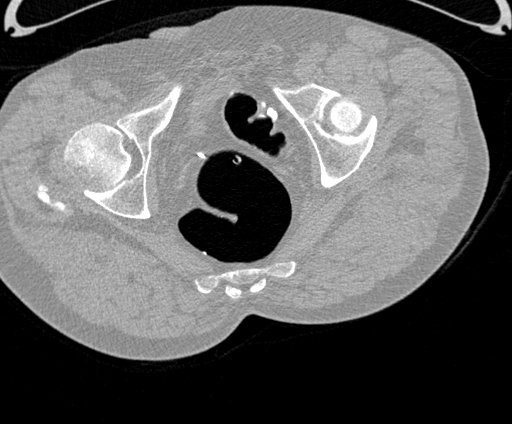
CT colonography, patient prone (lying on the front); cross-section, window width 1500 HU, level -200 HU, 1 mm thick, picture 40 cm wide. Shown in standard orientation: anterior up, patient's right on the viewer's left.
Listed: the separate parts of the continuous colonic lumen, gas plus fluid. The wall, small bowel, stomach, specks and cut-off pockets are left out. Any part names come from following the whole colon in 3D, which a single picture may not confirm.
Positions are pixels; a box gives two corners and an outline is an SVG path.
Height: about 14 cm below the iliac crests. 2 separate pieces of colon lumen.
Rectum near the sigmoid colon, near the midline, at x1=179 y1=152 x2=290 y2=261: 4.2 cm wide, no fluid. Sigmoid colon, near the midline, at outline M239 94L248 96L255 101L256 109L246 118L248 124L268 118L272 124L268 135L270 137L278 133L283 135V142L277 146L276 153L272 154L269 150H263L253 142L250 143L246 139L238 137L231 129L225 118V107L228 100Z: 1.9 cm wide, gas-filled; some tagged residue lies along the wall.
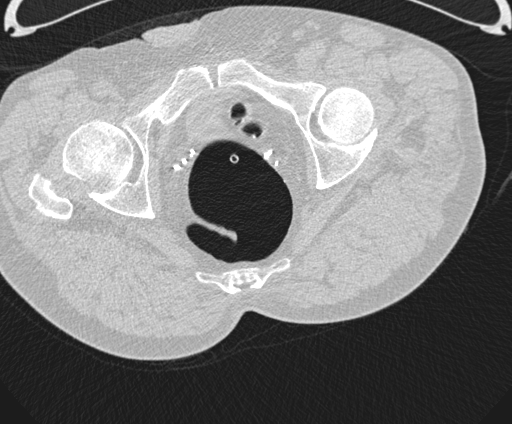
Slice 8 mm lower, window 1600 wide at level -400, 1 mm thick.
Colon lumen: 3 pieces.
Rectum, near the midline, at x1=187 y1=142 x2=291 y2=261: 6.3 cm wide, gas-filled; some tagged residue lies along the wall. Sigmoid colon, near the midline, at x1=232 y1=105 x2=244 y2=116: 0.6 cm wide, no fluid. Sigmoid colon, near the midline, at x1=244 y1=124 x2=260 y2=136: 0.6 cm wide, gas-filled, no fluid.
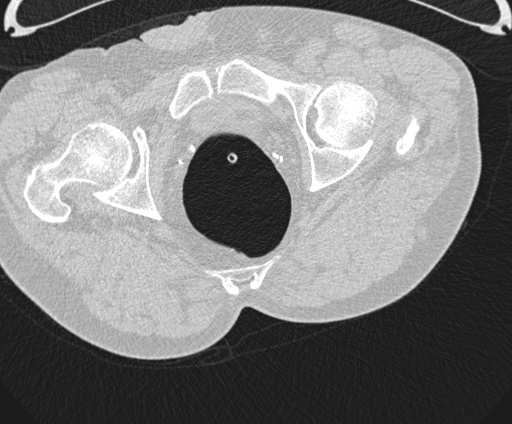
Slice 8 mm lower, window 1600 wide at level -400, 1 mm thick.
Colon lumen: one piece.
Rectum, near the midline, at x1=183 y1=135 x2=290 y2=256: 7.7 cm wide, no fluid.